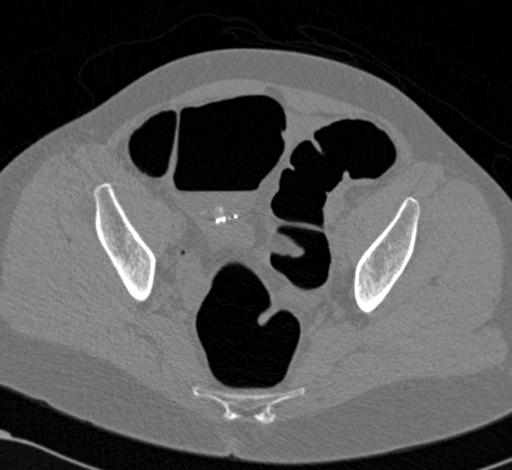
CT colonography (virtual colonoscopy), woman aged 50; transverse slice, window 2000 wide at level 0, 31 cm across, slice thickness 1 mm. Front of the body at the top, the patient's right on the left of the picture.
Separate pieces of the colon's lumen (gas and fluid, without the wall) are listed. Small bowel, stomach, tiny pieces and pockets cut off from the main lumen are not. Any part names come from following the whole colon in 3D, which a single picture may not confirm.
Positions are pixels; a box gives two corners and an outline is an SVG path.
Patient supine (lying on the back): fluid settles along the back wall.
The slice lies about 10 cm below the iliac crests. 5 separate pieces of colon lumen.
| Part | Side | Place | Width | Content |
| --- | --- | --- | --- | --- |
| loop of colon | on the patient's right | x1=129 y1=111 x2=175 y2=176 | 2.5 cm | gas only |
| loop of colon | near the midline | x1=174 y1=96 x2=284 y2=217 | 5.7 cm | about 20% fluid, untagged (20 HU), up to 18 mm deep, fluid at x1=175 y1=188 x2=255 y2=217 |
| loop of colon | near the midline | x1=197 y1=265 x2=299 y2=386 | 4.0 cm | gas only |
| loop of colon | on the patient's left | outline M342 120L366 121L385 133L395 152L392 163L376 177L354 178L345 169L336 184L324 192L320 225L276 215L272 200L280 189L283 171L295 170L291 163L293 151L309 141L322 155L315 132Z | 3.2 cm | no fluid |
| loop of colon | on the patient's left | outline M282 227L323 234L327 243L329 263L326 278L321 284L315 287H302L272 265V254L294 259L305 253L303 246L290 235L279 231Z | 2.0 cm | gas only |